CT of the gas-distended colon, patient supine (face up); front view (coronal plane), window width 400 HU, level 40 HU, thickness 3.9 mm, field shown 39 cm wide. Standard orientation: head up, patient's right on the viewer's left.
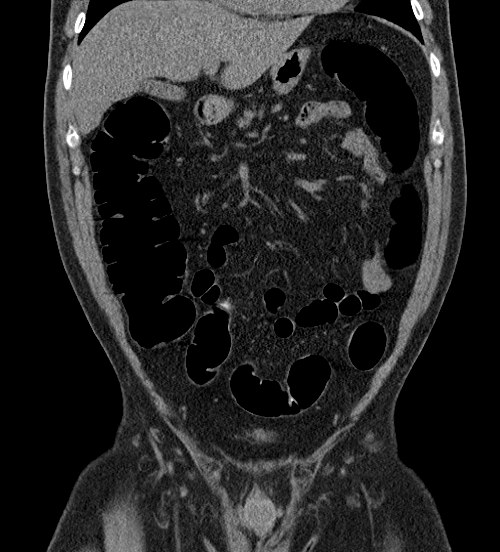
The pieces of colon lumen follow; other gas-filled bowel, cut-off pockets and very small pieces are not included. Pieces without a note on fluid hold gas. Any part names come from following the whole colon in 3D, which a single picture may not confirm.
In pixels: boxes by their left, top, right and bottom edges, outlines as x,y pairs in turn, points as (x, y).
7 separate pieces of colon lumen.
Stretch from the hepatic flexure to the cecum, on the patient's right, at outline (140,98,157,105,167,128,160,139,148,141,159,145,156,155,130,154,145,165,135,172,135,182,152,178,159,194,147,201,163,198,168,208,149,219,170,216,177,225,175,238,151,247,176,242,184,250,183,269,174,275,179,290,158,303,180,297,193,308,183,332,150,344,133,336,127,292,117,291,111,281,109,266,119,260,105,259,111,243,103,243,102,230,106,220,126,214,102,214,100,207,111,201,97,201,102,187,95,187,95,176,101,170,92,163,101,132,121,143,106,125,110,116): 4.2 cm wide. Sigmoid colon, on the patient's right, at (l=188, t=314, r=229, b=381): 2.4 cm wide. Sigmoid colon, near the midline, at outline (245,369,257,379,259,387,263,385,264,381,275,382,278,386,279,395,281,397,286,396,286,407,281,408,276,414,261,414,241,405,232,383,236,374): 2.3 cm wide. Sigmoid colon, on the patient's left, at (l=289, t=356, r=328, b=406): 2.8 cm wide. Descending colon running into the splenic flexure, on the patient's left, at outline (348,43,374,48,390,60,414,100,417,137,406,162,393,158,383,145,383,137,368,122,371,97,361,98,356,93,358,89,346,85,338,71,326,68,327,47): 3.7 cm wide. Sigmoid colon, on the patient's left, at (l=350, t=325, r=384, b=368): 2.4 cm wide. Descending colon, on the patient's left, at (l=387, t=198, r=417, b=264): 1.9 cm wide.